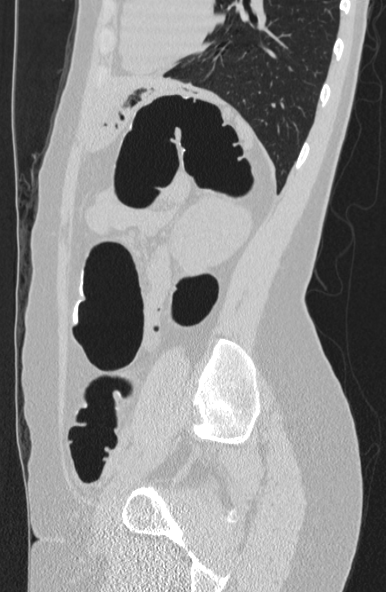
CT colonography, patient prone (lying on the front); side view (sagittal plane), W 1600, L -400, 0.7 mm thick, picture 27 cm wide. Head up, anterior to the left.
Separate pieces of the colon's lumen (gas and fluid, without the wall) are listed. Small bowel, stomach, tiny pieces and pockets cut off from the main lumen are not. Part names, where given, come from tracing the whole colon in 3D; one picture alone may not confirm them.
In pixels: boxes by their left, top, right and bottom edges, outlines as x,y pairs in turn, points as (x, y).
The plane lies 5 cm left of the midline. The open lumen of the colon shows in 4 places.
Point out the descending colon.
Descending colon running into the splenic flexure, outline (175,95,184,100,192,98,193,103,199,100,216,106,221,126,233,129,237,141,231,144,234,148,239,145,242,151,236,160,247,161,252,177,244,194,234,196,200,187,185,168,182,131,175,126,174,138,171,136,169,141,174,144,178,165,167,185,154,186,158,194,141,207,128,205,118,197,117,161,137,112,159,97), 3.9 cm wide, filled with gas; (l=172, t=275, r=217, b=325), 2.7 cm wide, gas-filled, no fluid.
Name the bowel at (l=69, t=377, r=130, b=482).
Sigmoid colon near the descending colon, 2.3 cm wide, no fluid.
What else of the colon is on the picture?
Transverse colon, (l=73, t=243, r=142, b=370), 4.9 cm wide, a little fluid, contrast-tagged, about 850 HU, fluid at (l=79, t=276, r=84, b=296) and (l=73, t=299, r=85, b=323).